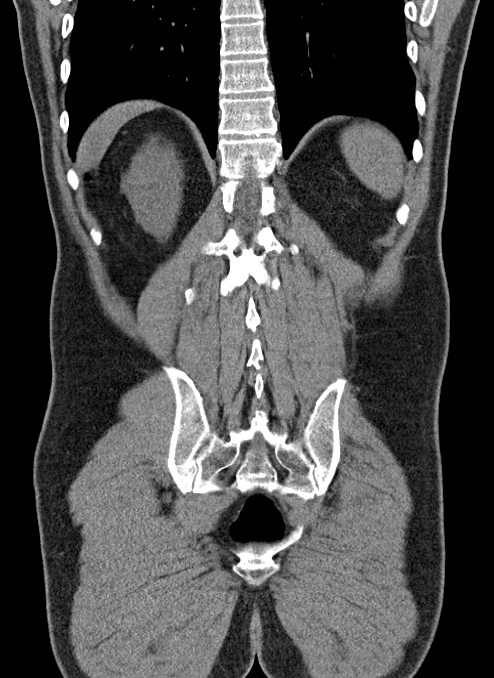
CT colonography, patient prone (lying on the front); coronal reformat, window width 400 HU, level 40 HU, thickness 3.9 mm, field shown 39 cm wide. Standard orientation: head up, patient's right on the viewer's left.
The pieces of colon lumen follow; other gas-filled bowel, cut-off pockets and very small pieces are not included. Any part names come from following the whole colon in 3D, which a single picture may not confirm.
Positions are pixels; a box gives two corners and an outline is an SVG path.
One piece of colon lumen.
Rectum, near the midline, at x1=235 y1=501 x2=279 y2=534: 2.3 cm wide, gas-filled, no fluid.